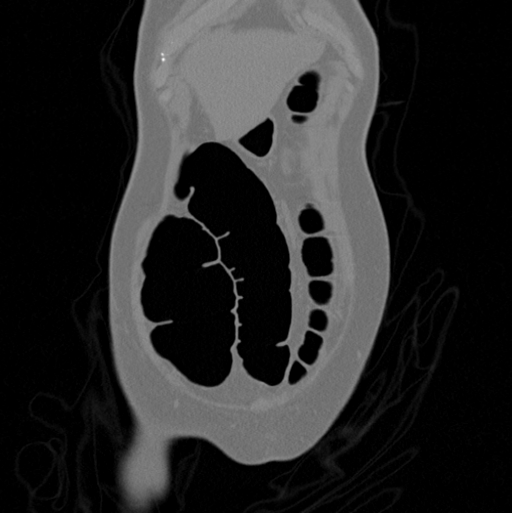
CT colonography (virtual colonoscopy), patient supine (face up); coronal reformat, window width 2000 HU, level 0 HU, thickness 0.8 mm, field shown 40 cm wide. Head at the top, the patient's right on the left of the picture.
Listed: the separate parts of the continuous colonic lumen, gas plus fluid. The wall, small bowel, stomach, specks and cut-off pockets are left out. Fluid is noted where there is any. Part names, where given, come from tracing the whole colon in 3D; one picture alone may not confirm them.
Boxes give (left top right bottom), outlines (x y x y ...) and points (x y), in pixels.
The open lumen of the colon shows in 9 places.
Cecum near the ascending colon, on the patient's right, at (141 216 235 385): 5.1 cm wide. Transverse colon near the hepatic flexure, across the midline, at outline (208 142 227 147 263 184 287 248 290 322 286 337 274 345 286 345 289 355 283 376 276 384 252 376 238 352 242 324 237 309 238 301 244 297 238 294 236 283 245 279 235 279 232 271 236 268 229 268 221 260 218 241 230 231 215 236 189 211 195 192 193 185 183 198 175 193 184 158): 5.3 cm wide. Transverse colon near the left colic (splenic) flexure, on the patient's left, at (287 73 317 112): 2.0 cm wide. Transverse colon, on the patient's left, at (289 361 305 383): 1.0 cm wide. Transverse colon, on the patient's left, at (299 209 322 232): 1.6 cm wide. Transverse colon, on the patient's left, at outline (308 331 321 338 321 342 317 349 316 356 312 363 310 364 306 363 299 356 299 349 304 344 306 337 305 336): 1.4 cm wide. Transverse colon, on the patient's left, at (302 238 331 275): 2.2 cm wide. Transverse colon, on the patient's left, at (309 281 330 302): 1.5 cm wide. Transverse colon, on the patient's left, at (309 310 326 330): 1.3 cm wide.